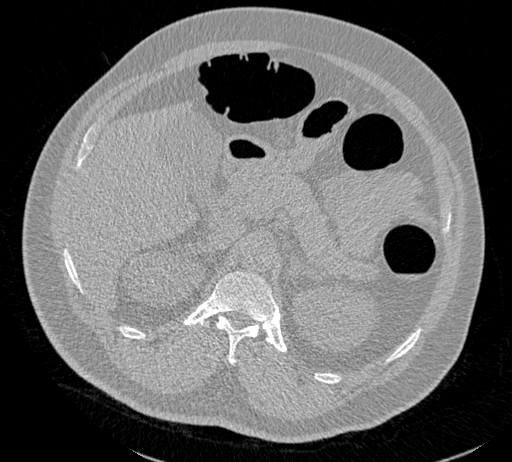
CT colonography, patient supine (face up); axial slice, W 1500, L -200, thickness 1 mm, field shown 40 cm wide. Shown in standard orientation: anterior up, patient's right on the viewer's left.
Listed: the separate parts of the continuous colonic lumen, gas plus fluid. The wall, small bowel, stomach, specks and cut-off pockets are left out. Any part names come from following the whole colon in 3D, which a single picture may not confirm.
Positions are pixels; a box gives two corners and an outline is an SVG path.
Height: about 13 cm above the top of the iliac crests. 3 separate pieces of colon lumen.
Transverse colon, across the midline, at x1=199 y1=53 x2=314 y2=122: 4.2 cm wide, filled with gas. Transverse colon, on the patient's left, at x1=343 y1=114 x2=402 y2=169: 4.2 cm wide, no fluid. Descending colon near the splenic flexure, on the patient's left, at x1=384 y1=225 x2=434 y2=272: 3.6 cm wide, gas only.
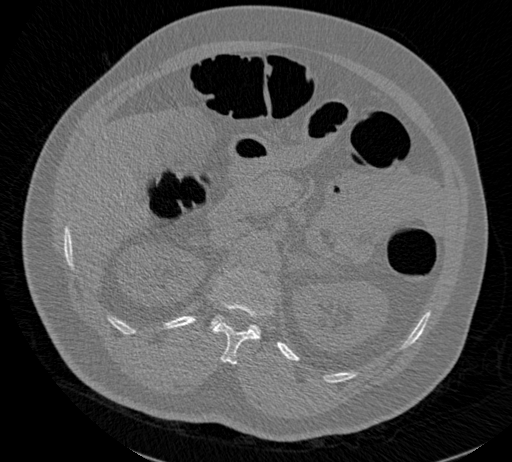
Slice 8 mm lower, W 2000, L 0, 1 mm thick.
5 separate pieces of colon lumen.
Transverse colon running into the hepatic flexure, on the patient's right, at outline M169 172L174 175L179 183L185 178L193 179L204 191V199L201 202H195L191 199L190 206H185L180 198H176L175 201L180 212L172 217L158 215L150 207L152 194L150 189L157 188L165 173L168 174Z: 2.0 cm wide, filled with gas. Transverse colon, near the midline, at x1=191 y1=55 x2=266 y2=118: 3.9 cm wide, filled with gas. Transverse colon, on the patient's left, at x1=267 y1=56 x2=312 y2=117: 3.0 cm wide, filled with gas. Transverse colon, on the patient's left, at x1=351 y1=112 x2=409 y2=167: 3.7 cm wide, no fluid. Descending colon, on the patient's left, at x1=388 y1=230 x2=435 y2=274: 3.4 cm wide, filled with gas.
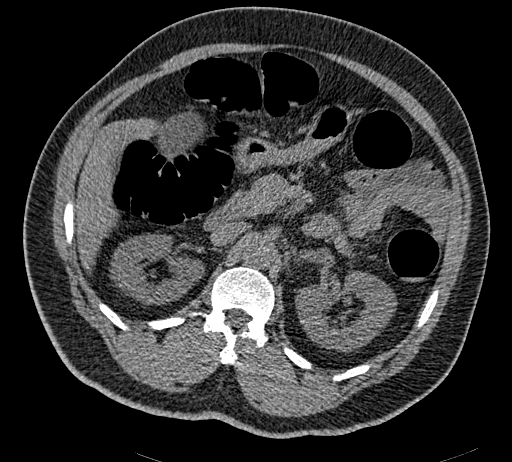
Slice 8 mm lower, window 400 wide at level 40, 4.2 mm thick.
5 separate pieces of colon lumen.
Transverse colon running into the hepatic flexure, on the patient's right, at outline M140 143L153 149L150 161L158 156L163 159L155 171L157 179L163 176L167 164L180 179L178 159L190 163L191 156L199 161L200 152L209 150L230 161L227 182L217 180L221 188L217 195L206 188L212 198L207 209H198L192 215L183 209L181 220L174 223L153 220L149 208L141 206L139 212L133 209L132 190L127 206L119 200L117 191L129 150Z: 3.1 cm wide, gas only. Transverse colon, near the midline, at x1=186 y1=59 x2=260 y2=108: 2.9 cm wide, gas-filled, no fluid. Transverse colon, on the patient's left, at x1=263 y1=54 x2=317 y2=114: 3.1 cm wide, filled with gas. Transverse colon, on the patient's left, at x1=355 y1=111 x2=410 y2=167: 4.0 cm wide, gas only. Descending colon, on the patient's left, at x1=389 y1=231 x2=437 y2=275: 3.5 cm wide, filled with gas.